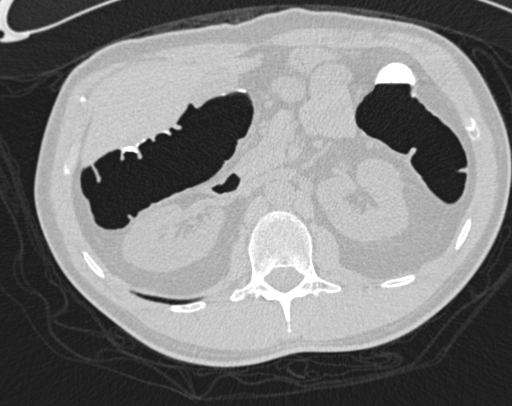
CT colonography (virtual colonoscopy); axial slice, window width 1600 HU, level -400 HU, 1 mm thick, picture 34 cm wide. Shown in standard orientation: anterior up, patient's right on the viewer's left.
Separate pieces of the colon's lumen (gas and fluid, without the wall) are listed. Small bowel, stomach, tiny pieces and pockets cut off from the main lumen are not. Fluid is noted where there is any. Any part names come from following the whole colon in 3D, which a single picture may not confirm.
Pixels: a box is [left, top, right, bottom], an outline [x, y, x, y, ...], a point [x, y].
Position: prone, as the fluid layers on the front side.
Height: about 11 cm above the iliac crests. 2 separate pieces of colon lumen.
1. Transverse colon running into the right colic (hepatic) flexure, on the patient's right: outline [235, 88, 246, 91, 252, 107, 250, 123, 245, 134, 236, 139, 232, 154, 211, 176, 150, 202, 134, 216, 127, 213, 128, 221, 121, 227, 106, 228, 96, 222, 82, 188, 85, 169, 90, 167, 99, 183, 102, 178, 95, 166, 99, 159, 118, 150, 119, 160, 123, 161, 126, 145, 135, 147, 136, 158, 142, 159, 139, 146, 148, 139, 154, 142, 159, 134, 170, 136, 171, 128, 181, 130, 178, 121, 189, 105, 198, 109, 212, 99, 233, 95]; 3.7 cm wide; under 5% fluid, contrast-tagged, about 870 HU, up to 6 mm deep, fluid at [234, 88, 246, 93] and [123, 145, 136, 153].
2. Stretch from the descending colon to the transverse colon, on the patient's left: outline [392, 62, 410, 69, 413, 84, 408, 85, 409, 96, 451, 131, 464, 153, 466, 163, 456, 170, 465, 174, 463, 188, 452, 202, 439, 197, 412, 164, 415, 146, 405, 153, 398, 151, 357, 123, 357, 108, 374, 90, 381, 69]; 3.5 cm wide; 10% of it is fluid, contrast-tagged, about 850 HU, up to 15 mm deep, fluid at [375, 62, 413, 84].
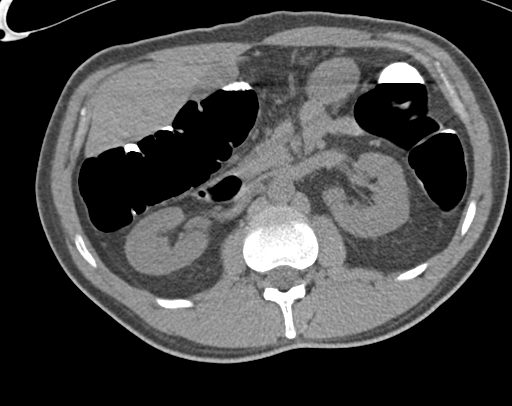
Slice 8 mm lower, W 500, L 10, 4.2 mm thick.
Colon lumen: 3 pieces.
1. Transverse colon running into the right colic (hepatic) flexure, on the patient's right: outline [232, 84, 251, 87, 256, 110, 244, 138, 236, 145, 228, 139, 228, 156, 213, 159, 219, 166, 198, 184, 190, 184, 153, 203, 145, 201, 139, 212, 129, 203, 128, 222, 122, 224, 121, 219, 109, 218, 106, 222, 114, 228, 99, 228, 81, 192, 84, 163, 93, 159, 106, 172, 108, 165, 99, 157, 119, 148, 126, 157, 124, 145, 129, 144, 136, 145, 138, 150, 134, 152, 144, 159, 146, 153, 139, 142, 150, 136, 156, 142, 156, 134, 161, 131, 183, 135, 186, 130, 173, 125, 181, 110, 193, 102, 197, 112, 203, 114, 202, 102]; 3.6 cm wide; a little fluid, contrast-tagged, about 460 HU, up to 6 mm deep, fluid at [221, 84, 251, 92] and [124, 144, 138, 153].
2. Splenic flexure running into the transverse colon, on the patient's left: outline [396, 62, 405, 62, 417, 72, 422, 80, 424, 99, 418, 106, 413, 104, 417, 97, 415, 93, 403, 101, 395, 96, 386, 103, 384, 110, 406, 115, 404, 124, 425, 119, 437, 126, 407, 145, 364, 127, 356, 118, 355, 108, 359, 99, 373, 91, 379, 85, 382, 72]; 2.2 cm wide; 20% of it is fluid, tagged (1000 HU), up to 16 mm deep, fluid at [379, 62, 422, 85].
3. Descending colon running into the splenic flexure, on the patient's left: [410, 134, 464, 204]; 3.1 cm wide.
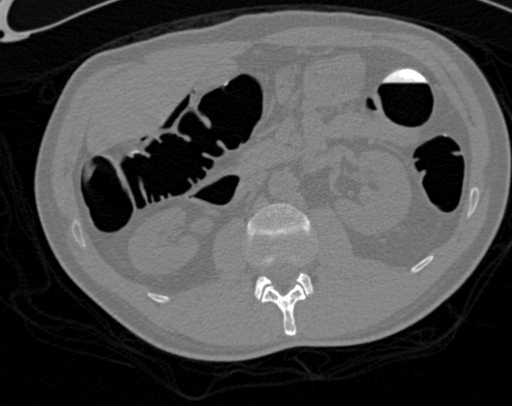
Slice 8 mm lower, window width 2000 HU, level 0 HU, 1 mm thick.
The open lumen of the colon shows in 4 places.
1. Right colic (hepatic) flexure, on the patient's right: outline [96, 157, 102, 157, 111, 165, 132, 208, 127, 221, 111, 231, 102, 230, 95, 224, 82, 191, 82, 179, 86, 186, 97, 167, 93, 161]; 2.7 cm wide.
2. Transverse colon running into the right colic (hepatic) flexure, on the patient's right: outline [240, 75, 252, 78, 261, 91, 260, 116, 247, 139, 228, 148, 218, 138, 219, 155, 202, 151, 211, 166, 202, 165, 205, 174, 195, 182, 188, 176, 190, 186, 181, 193, 160, 194, 157, 201, 151, 194, 150, 202, 139, 176, 144, 205, 138, 207, 122, 162, 136, 150, 148, 159, 146, 148, 155, 140, 162, 143, 164, 134, 190, 142, 179, 130, 189, 112, 210, 129, 211, 120, 198, 106, 202, 98]; 3.2 cm wide.
3. Transverse colon near the splenic flexure, on the patient's left: [378, 68, 432, 125]; 3.3 cm wide; 20% of it is fluid, tagged bright, near 1060 HU, up to 11 mm deep, fluid at [382, 68, 426, 84].
4. Descending colon running into the splenic flexure, on the patient's left: [414, 136, 463, 211]; 2.4 cm wide.